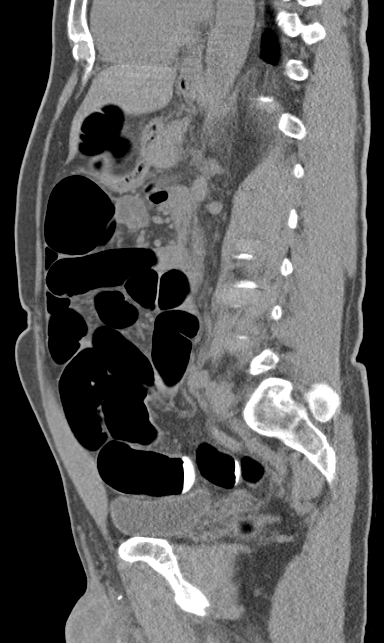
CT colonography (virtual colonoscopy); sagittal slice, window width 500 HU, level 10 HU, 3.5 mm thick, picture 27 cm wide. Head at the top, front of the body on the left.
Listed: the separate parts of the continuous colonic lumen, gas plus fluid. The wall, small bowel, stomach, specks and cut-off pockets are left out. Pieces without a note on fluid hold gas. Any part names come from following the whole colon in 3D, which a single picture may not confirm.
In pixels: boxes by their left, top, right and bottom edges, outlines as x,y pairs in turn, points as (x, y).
The fluid lies against the back wall of the bowel, so the patient is supine (lying on the back).
The plane lies 2 cm left of the midline. 6 separate pieces of colon lumen.
1. Transverse colon: (l=45, t=176, r=108, b=253); 4.0 cm wide.
2. Transverse colon: (l=83, t=109, r=119, b=151); 1.9 cm wide.
3. Sigmoid colon: (l=98, t=442, r=193, b=494); 2.9 cm wide; 10% of it is fluid, tagged (670 HU), up to 10 mm deep, fluid at (l=180, t=457, r=193, b=492).
4. Sigmoid colon: (l=103, t=377, r=153, b=442); 2.8 cm wide.
5. Sigmoid colon: (l=198, t=446, r=233, b=486); 1.9 cm wide; gas-filled; some tagged residue lies along the wall.
6. Sigmoid colon: (l=243, t=460, r=260, b=478); 1.1 cm wide.